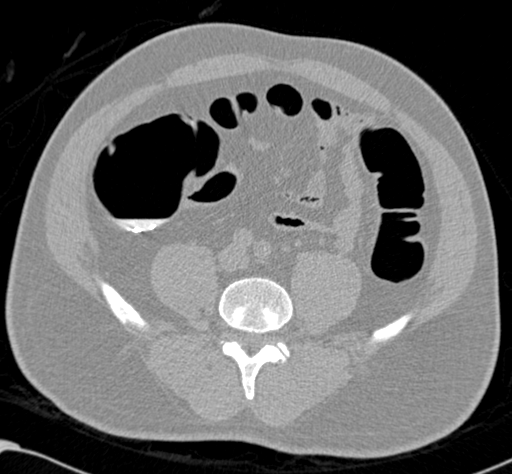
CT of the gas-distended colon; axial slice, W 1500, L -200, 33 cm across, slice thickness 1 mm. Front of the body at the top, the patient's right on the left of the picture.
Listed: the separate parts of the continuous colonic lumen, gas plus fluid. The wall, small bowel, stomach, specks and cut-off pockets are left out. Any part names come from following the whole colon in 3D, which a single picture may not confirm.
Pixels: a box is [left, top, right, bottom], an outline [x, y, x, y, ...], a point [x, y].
Position: supine (face up), as the fluid layers on the back side.
Level: at the iliac crests. Colon lumen: 3 pieces.
1. Cecum near the ascending colon, on the patient's right: outline [172, 114, 189, 126, 195, 136, 199, 122, 213, 130, 218, 139, 214, 163, 201, 175, 193, 168, 184, 176, 177, 206, 166, 221, 148, 230, 126, 230, 114, 220, 95, 189, 94, 172, 99, 156, 105, 148, 109, 156, 115, 152, 114, 140, 118, 136]; 5.3 cm wide; about 5% fluid, tagged (450 HU), up to 10 mm deep, fluid at [114, 217, 167, 232].
2. Descending colon near the sigmoid colon, on the patient's left: [360, 128, 423, 208]; 2.8 cm wide; gas only.
3. Descending colon, on the patient's left: [371, 213, 423, 281]; 2.7 cm wide; filled with gas.